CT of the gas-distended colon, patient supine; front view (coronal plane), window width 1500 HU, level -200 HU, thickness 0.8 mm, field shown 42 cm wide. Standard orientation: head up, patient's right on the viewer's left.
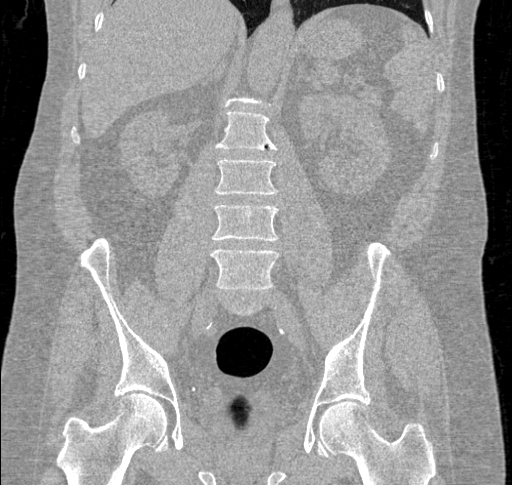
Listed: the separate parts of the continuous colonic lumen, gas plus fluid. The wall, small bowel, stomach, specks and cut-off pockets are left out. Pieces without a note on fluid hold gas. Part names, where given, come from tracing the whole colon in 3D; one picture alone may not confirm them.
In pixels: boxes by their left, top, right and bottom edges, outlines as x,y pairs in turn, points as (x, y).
Colon lumen: one piece.
Upper rectum or lowest sigmoid colon, near the midline, at (l=216, t=328, r=272, b=376): 4.0 cm wide.